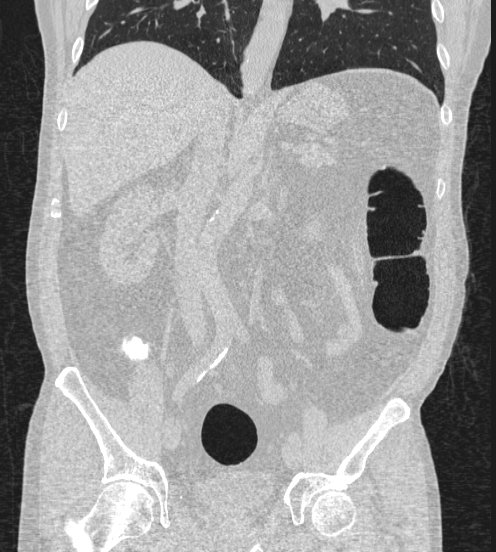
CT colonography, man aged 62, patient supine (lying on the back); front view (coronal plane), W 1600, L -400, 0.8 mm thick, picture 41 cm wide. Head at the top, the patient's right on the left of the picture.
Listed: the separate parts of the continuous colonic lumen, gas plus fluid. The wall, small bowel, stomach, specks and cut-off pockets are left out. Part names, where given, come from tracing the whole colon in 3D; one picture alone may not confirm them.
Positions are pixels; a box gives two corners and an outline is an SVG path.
4 separate pieces of colon lumen.
Cecum, on the patient's right, at x1=122 y1=338 x2=148 y2=358: 1.4 cm wide, fluid-filled, almost no gas, contrast-tagged, about 1520 HU. Upper rectum or lowest sigmoid colon, near the midline, at x1=202 y1=404 x2=256 y2=465: 4.4 cm wide, gas only. Descending colon, on the patient's left, at x1=367 y1=168 x2=425 y2=256: 4.2 cm wide, filled with gas. Descending colon, on the patient's left, at x1=373 y1=257 x2=428 y2=331: 4.3 cm wide, gas-filled, no fluid.